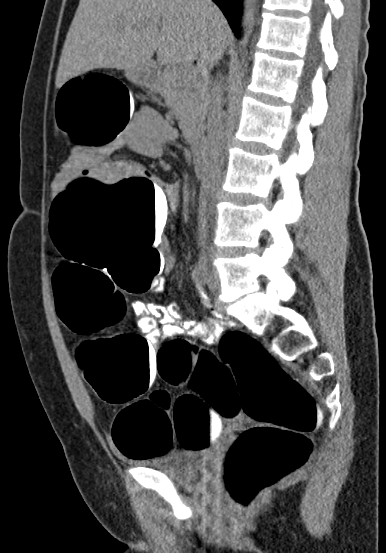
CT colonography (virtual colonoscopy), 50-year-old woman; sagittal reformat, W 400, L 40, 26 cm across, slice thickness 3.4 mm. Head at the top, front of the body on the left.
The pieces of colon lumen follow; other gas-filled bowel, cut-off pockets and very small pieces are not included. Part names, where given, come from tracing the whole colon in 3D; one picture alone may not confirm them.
In pixels: boxes by their left, top, right and bottom edges, outlines as x,y pairs in turn, points as (x, y).
The fluid lies against the posterior wall of the bowel, so the patient is supine.
The plane lies 1 cm right of the midline. 11 separate pieces of colon lumen.
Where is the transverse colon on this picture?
(l=53, t=263, r=124, b=332), 3.8 cm wide, gas-filled, no fluid; (l=56, t=75, r=133, b=144), 4.1 cm wide, a little fluid, tagged bright, near 410 HU, up to 3 mm deep, fluid at (l=129, t=96, r=133, b=116); (l=77, t=334, r=154, b=401), 4.1 cm wide, fluid fills about 5%, tagged bright, near 520 HU, up to 7 mm deep, fluid at (l=145, t=340, r=154, b=383).
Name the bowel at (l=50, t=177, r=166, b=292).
Cecum, 5.6 cm wide, 5% of it is fluid, tagged bright, near 1310 HU, up to 11 mm deep, fluid at (l=150, t=183, r=166, b=247) and (l=158, t=257, r=164, b=271).
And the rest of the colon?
Sigmoid colon, (l=112, t=402, r=170, b=457), 3.5 cm wide, gas only.
Sigmoid colon, (l=153, t=392, r=168, b=406), 0.7 cm wide, no fluid.
Sigmoid colon, (l=158, t=340, r=189, b=382), 2.1 cm wide, no fluid.
Sigmoid colon, (l=175, t=396, r=220, b=448), 2.8 cm wide, about 20% fluid, tagged (320 HU), up to 10 mm deep, fluid at (l=206, t=410, r=220, b=444).
Sigmoid colon, outline (202,352,209,353,221,367,228,371,237,396,236,412,232,414,219,412,201,392,193,388,191,381), 2.3 cm wide, filled with gas.
Sigmoid colon near the rectum, outline (230,333,240,333,256,343,317,405,322,417,317,428,293,428,246,412,233,365,224,360,220,351,222,340), 3.4 cm wide, under 5% fluid, about 180 HU, up to 6 mm deep, fluid at (l=314, t=405, r=322, b=428).
Rectum, (l=226, t=429, r=309, b=500), 3.7 cm wide, filled with gas.